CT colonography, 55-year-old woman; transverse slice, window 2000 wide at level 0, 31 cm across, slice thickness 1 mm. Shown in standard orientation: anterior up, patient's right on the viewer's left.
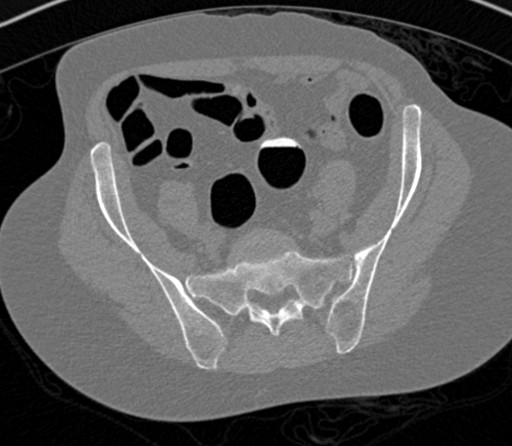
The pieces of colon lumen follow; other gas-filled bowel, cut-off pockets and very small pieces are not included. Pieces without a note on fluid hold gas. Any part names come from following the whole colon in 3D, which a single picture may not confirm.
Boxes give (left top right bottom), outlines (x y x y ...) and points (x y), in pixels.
Patient prone: fluid settles along the front wall.
The slice lies about 5 cm below the iliac crests. 3 separate pieces of colon lumen.
1. Sigmoid colon, near the midline: (211 174 254 226); 2.6 cm wide.
2. Sigmoid colon, near the midline: (259 138 304 187); 2.8 cm wide; 15% of it is fluid, tagged (970 HU), up to 7 mm deep, fluid at (261 138 299 149).
3. Sigmoid colon near the descending colon, on the patient's left: (350 94 382 136); 1.9 cm wide.
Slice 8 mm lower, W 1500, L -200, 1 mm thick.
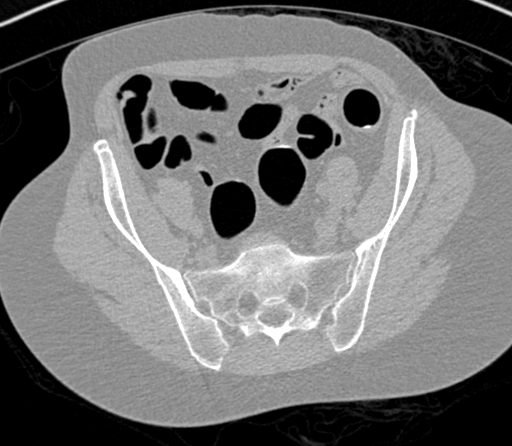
The open lumen of the colon shows in 3 places.
1. Sigmoid colon near the rectum, near the midline: (211 182 254 236); 2.6 cm wide.
2. Sigmoid colon, near the midline: (259 144 304 204); 2.7 cm wide; 5% of it is fluid, contrast-tagged, about 330 HU, up to 3 mm deep, fluid at (273 144 290 148).
3. Sigmoid colon, on the patient's left: (344 90 379 125); 2.0 cm wide.
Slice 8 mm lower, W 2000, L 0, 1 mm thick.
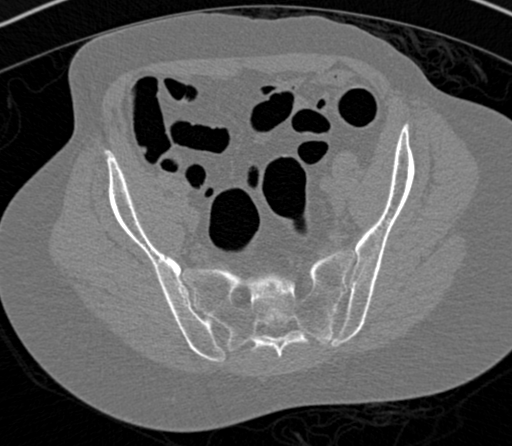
The open lumen of the colon shows in 3 places.
1. Sigmoid colon near the rectum, near the midline: (210 189 258 249); 2.9 cm wide.
2. Sigmoid colon, near the midline: (263 158 305 228); 2.5 cm wide.
3. Sigmoid colon, on the patient's left: (339 89 375 126); 2.1 cm wide.